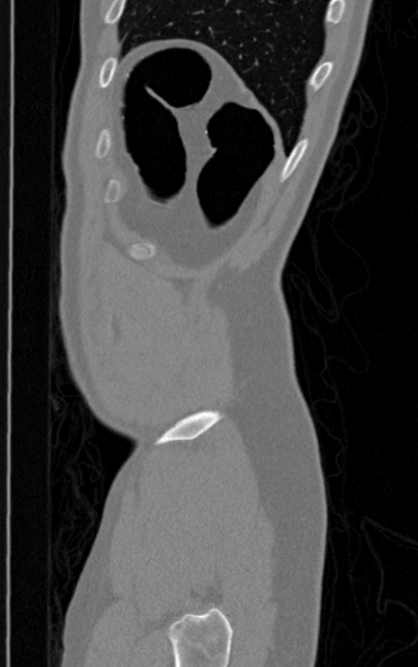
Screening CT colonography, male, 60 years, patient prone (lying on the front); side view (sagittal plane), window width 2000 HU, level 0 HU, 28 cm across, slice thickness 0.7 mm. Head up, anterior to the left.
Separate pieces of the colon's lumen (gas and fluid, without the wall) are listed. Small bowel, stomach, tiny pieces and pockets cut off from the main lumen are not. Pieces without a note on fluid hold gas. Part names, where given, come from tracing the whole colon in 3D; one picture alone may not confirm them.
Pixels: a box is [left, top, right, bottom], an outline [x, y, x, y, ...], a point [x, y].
The plane lies 13 cm left of the midline. 2 separate pieces of colon lumen.
| Part | Place | Width |
| --- | --- | --- |
| left colic (splenic) flexure running into the transverse colon | outline [168, 49, 196, 52, 207, 64, 210, 78, 200, 99, 183, 106, 173, 106, 150, 86, 143, 86, 175, 119, 184, 149, 182, 185, 172, 195, 158, 197, 128, 151, 125, 90, 137, 64] | 3.6 cm |
| descending colon | outline [226, 103, 254, 109, 261, 115, 272, 134, 273, 155, 235, 212, 213, 224, 201, 206, 197, 187, 204, 166, 218, 148, 212, 145, 207, 126] | 3.7 cm |